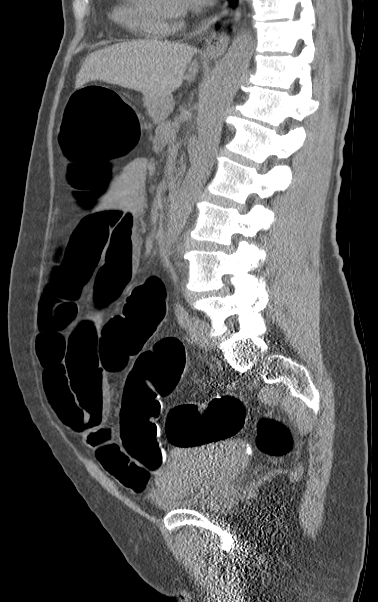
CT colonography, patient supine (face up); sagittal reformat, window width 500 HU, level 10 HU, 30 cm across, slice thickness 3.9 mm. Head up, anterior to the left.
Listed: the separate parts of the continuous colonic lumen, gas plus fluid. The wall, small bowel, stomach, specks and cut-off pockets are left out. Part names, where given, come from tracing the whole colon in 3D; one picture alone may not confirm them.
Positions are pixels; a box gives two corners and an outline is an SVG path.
The plane lies 1 cm left of the midline. 6 separate pieces of colon lumen.
Colonic loop at x1=59 y1=87 x2=138 y2=158: 5.0 cm wide, gas-filled, no fluid. Colonic loop at x1=69 y1=163 x2=107 y2=188: 2.0 cm wide, gas-filled, no fluid. Colonic loop at outline M153 277L157 278L163 288V293H158L164 303L163 315L140 348L124 355L126 359L123 366L109 370L104 366L101 356V339L106 338L102 331L111 319L127 317L124 313L125 305L129 302L127 300L135 289L147 285Z: 2.8 cm wide, filled with gas. Colonic loop at outline M171 338L179 341L184 353L183 367L173 388L162 394L149 378L142 379L155 394L151 398L158 403V414H150L146 421L155 426L154 440L160 444L156 449L158 452L163 450L165 456L159 464L150 467L130 453L122 439L124 391L137 359L146 352L155 353L157 343Z: 2.7 cm wide, under 5% fluid, tagged bright, near 580 HU, up to 5 mm deep, fluid at x1=160 y1=450 x2=165 y2=461. Colonic loop at x1=166 y1=397 x2=244 y2=445: 2.8 cm wide, gas only. Colonic loop at x1=257 y1=422 x2=288 y2=453: 2.2 cm wide, gas only.